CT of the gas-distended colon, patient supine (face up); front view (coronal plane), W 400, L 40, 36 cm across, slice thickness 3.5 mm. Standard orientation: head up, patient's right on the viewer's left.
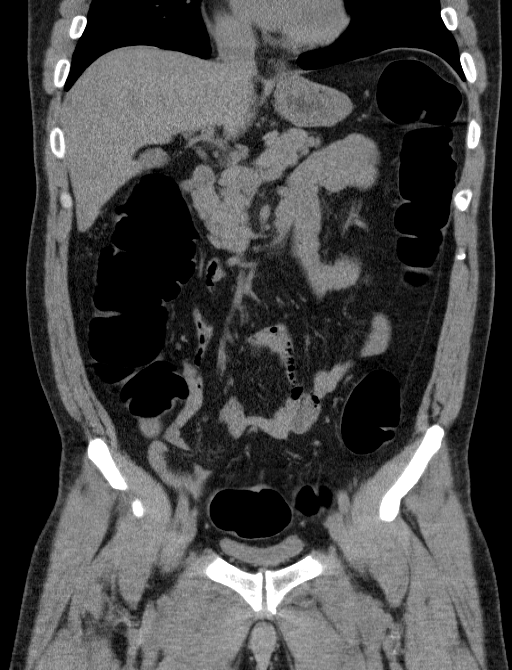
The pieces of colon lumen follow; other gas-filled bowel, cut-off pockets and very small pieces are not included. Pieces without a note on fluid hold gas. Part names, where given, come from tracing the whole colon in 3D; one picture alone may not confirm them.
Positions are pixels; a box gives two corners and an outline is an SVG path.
The open lumen of the colon shows in 8 places.
1. Stretch from the hepatic flexure to the upper cecum or lowest ascending colon, on the patient's right: outline M151 178L171 182L183 202L196 235L189 238L193 246L188 260L192 268L183 282L173 280L178 290L172 298L166 300L161 294L154 305L164 317L161 341L152 358L138 364L97 359L91 351L93 321L133 315L97 306L96 295L104 287L100 278L103 253L109 251L107 257L113 259L130 253L113 238L118 224L132 217L125 209L130 199Z; 4.5 cm wide.
2. Upper cecum or lowest ascending colon, on the patient's right: x1=98 y1=367 x2=127 y2=378; 0.7 cm wide.
3. Cecum, on the patient's right: outline M156 362L164 363L170 375L181 379L185 393L183 396L172 394L167 399L169 406L163 407L155 413H137L131 409L137 396L136 391L133 390L126 397L123 394L124 389L132 379Z; 2.6 cm wide.
4. Sigmoid colon near the rectum, near the midline: x1=212 y1=491 x2=289 y2=536; 2.9 cm wide.
5. Sigmoid colon, on the patient's left: x1=301 y1=490 x2=315 y2=512; 0.9 cm wide.
6. Sigmoid-descending junction, on the patient's left: x1=343 y1=373 x2=397 y2=451; 3.1 cm wide.
7. Splenic flexure, on the patient's left: x1=378 y1=62 x2=459 y2=122; 3.5 cm wide.
8. Descending colon, on the patient's left: x1=396 y1=129 x2=453 y2=264; 3.6 cm wide.